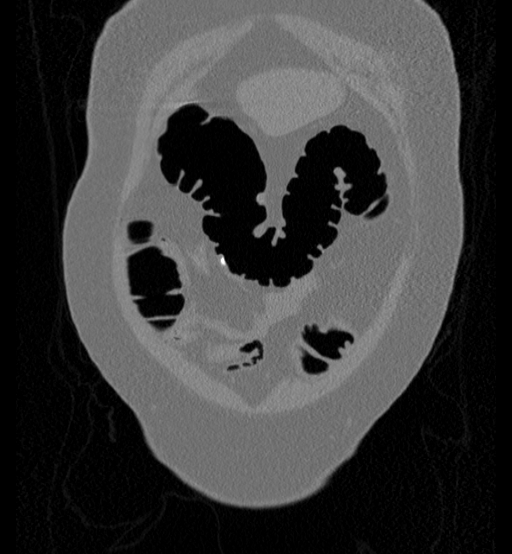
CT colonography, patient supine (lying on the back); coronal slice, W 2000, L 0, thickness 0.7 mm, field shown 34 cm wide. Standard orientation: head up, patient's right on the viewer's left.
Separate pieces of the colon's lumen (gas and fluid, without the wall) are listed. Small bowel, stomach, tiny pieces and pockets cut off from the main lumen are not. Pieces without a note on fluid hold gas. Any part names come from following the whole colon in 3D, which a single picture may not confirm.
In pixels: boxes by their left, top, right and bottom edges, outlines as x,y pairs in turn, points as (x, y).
The open lumen of the colon shows in 7 places.
1. Upper cecum or lowest ascending colon, on the patient's right: (l=129, t=222, r=150, b=242); 1.2 cm wide.
2. Cecum, on the patient's right: (l=129, t=247, r=183, b=316); 2.9 cm wide.
3. Cecum, on the patient's right: (l=150, t=320, r=174, b=326); 0.5 cm wide.
4. Transverse colon near the right colic (hepatic) flexure, across the midline: outline (185,106,207,114,201,126,213,117,229,120,253,142,265,173,264,188,254,199,265,217,251,234,259,238,274,228,272,247,286,237,287,186,299,176,295,170,307,142,321,132,343,126,363,135,379,161,383,194,361,213,351,213,344,193,353,184,344,181,341,166,334,166,340,207,329,207,340,215,336,223,326,223,336,235,325,247,317,244,319,255,306,254,309,271,291,275,281,286,271,277,267,285,245,278,244,272,231,271,217,253,219,243,204,232,203,218,221,214,203,207,209,195,192,196,203,180,183,191,183,169,174,183,162,171,159,139,170,117); 4.2 cm wide; gas, with bright residue at its wall.
5. Sigmoid colon, on the patient's left: (l=303, t=355, r=326, b=371); 1.0 cm wide.
6. Sigmoid colon, on the patient's left: outline (306,326,310,332,313,326,317,332,322,333,323,335,326,335,329,331,348,333,351,336,352,341,351,342,349,339,345,339,343,342,343,347,341,345,338,346,336,349,339,357,322,355,304,338,304,335,306,334); 1.4 cm wide.
7. Transverse colon, on the patient's left: (l=368, t=199, r=386, b=216); 0.5 cm wide.